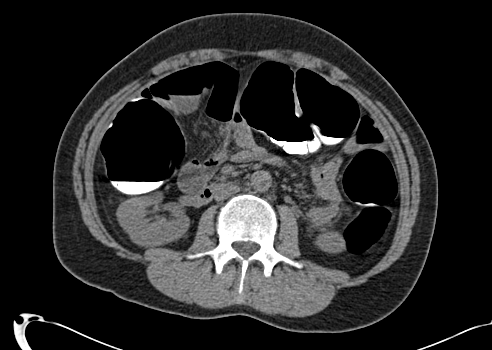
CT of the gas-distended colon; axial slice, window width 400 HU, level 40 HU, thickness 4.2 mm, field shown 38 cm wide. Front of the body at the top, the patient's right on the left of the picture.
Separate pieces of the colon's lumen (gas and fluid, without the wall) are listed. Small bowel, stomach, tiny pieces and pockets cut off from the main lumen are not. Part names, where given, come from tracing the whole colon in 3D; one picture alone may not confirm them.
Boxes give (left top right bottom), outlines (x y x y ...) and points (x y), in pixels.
The fluid lies against the back wall of the bowel, so the patient is supine.
Level: about 7 cm above the iliac crests. The open lumen of the colon shows in 4 places.
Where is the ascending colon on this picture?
On the patient's right, (101 100 182 193), 5.0 cm wide, about 10% fluid, tagged (720 HU), up to 11 mm deep, fluid at (112 180 161 193).
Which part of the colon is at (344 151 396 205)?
Descending colon, 3.7 cm wide, gas-filled, no fluid.
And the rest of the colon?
Transverse colon, on the patient's left, outline (266 63 283 65 292 73 292 111 306 124 313 138 322 137 324 131 306 116 301 105 297 89 300 70 315 74 352 98 358 112 353 127 333 143 317 139 315 149 304 153 287 152 273 142 264 129 248 122 249 114 244 116 241 112 249 83), 3.7 cm wide, about 10% fluid, contrast-tagged, about 750 HU, fluid at outline (324 133 328 136 343 138 333 143 328 143 320 139 317 139 315 141 315 149 309 150 304 153 287 152 281 145 271 140 271 136 277 140 300 141 307 138 320 138 324 135).
Descending colon, on the patient's left, outline (378 209 387 212 387 218 379 235 363 249 353 250 349 246 346 238 347 229 352 223 359 219 365 211), 2.1 cm wide, filled with gas.